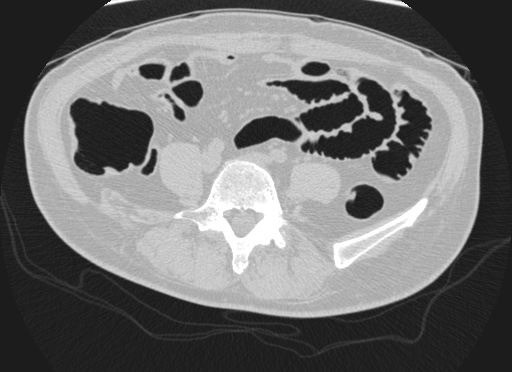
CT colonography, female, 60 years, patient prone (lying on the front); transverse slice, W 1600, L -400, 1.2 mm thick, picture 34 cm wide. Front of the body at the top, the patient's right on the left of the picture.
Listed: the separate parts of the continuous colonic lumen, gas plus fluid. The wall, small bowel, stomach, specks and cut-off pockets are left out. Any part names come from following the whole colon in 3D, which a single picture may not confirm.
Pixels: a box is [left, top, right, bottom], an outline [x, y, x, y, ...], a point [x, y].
The slice lies about 1 cm below the top of the iliac crests. The open lumen of the colon shows in 2 places.
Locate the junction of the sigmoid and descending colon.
On the patient's left, [346, 185, 382, 217], 1.7 cm wide, no fluid.
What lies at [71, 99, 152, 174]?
Cecum, 4.0 cm wide, filled with gas.